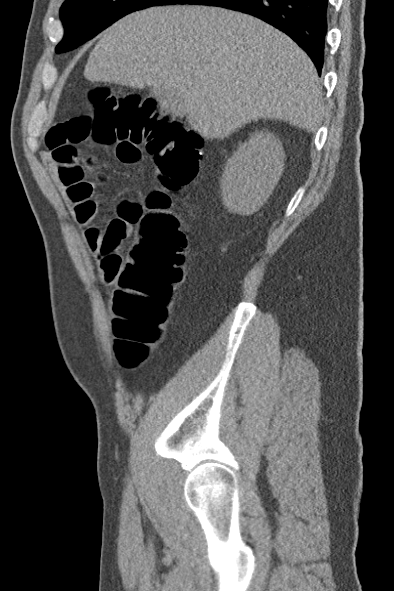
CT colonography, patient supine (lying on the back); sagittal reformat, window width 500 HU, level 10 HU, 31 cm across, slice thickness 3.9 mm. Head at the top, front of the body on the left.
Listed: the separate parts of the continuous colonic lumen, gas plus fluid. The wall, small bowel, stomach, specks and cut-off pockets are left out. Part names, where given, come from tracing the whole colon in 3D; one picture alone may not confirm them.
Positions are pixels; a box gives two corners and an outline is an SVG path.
The plane lies 9 cm right of the midline. Colon lumen: 5 pieces.
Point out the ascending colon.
Right colic (hepatic) flexure running into the ascending colon, outline M129 97L137 98V111L145 101L153 102L147 122L177 125L201 140L191 147L198 157L196 172L188 181L164 172L157 161L176 148L174 137L156 151L147 149L156 137L155 133L149 137L154 125L146 133L147 124L141 126L139 141L131 138L130 126L119 137L115 125L110 141L95 137L101 105L113 99L109 110L113 114Z, 2.3 cm wide, no fluid; stretch from the ascending colon to the cecum, outline M147 216L174 218L175 229L185 240V245H179L173 252L183 257L181 262L170 265L180 270V277L168 285L171 289L163 304L165 315L161 322L151 325L155 336L150 341L117 336L113 328L115 320L142 323L114 310L115 292L143 300H160L119 283L128 264L141 263L131 252L145 240L142 230Z, 2.8 cm wide, no fluid; x1=147 y1=193 x2=168 y2=207, 1.1 cm wide, gas only.
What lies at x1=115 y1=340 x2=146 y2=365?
Cecum, 1.7 cm wide, filled with gas.
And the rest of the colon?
Right colic (hepatic) flexure, x1=93 y1=90 x2=106 y2=103, 0.7 cm wide, gas-filled, no fluid.